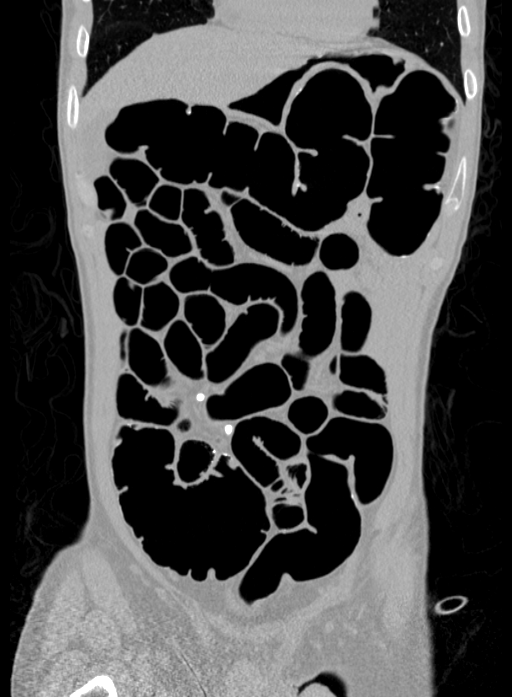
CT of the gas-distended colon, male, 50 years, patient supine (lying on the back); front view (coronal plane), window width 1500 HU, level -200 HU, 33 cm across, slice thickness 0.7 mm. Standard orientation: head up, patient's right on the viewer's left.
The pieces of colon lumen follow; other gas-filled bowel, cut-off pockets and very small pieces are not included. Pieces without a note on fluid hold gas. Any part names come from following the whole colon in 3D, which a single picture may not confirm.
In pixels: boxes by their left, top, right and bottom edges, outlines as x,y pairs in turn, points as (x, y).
Colon lumen: 5 pieces.
Transverse colon running into the hepatic flexure, across the midline, at outline (326,70,343,71,357,82,371,122,364,139,341,135,368,157,362,190,340,217,318,229,295,225,251,196,247,185,242,190,211,186,212,171,201,182,168,180,162,167,147,159,147,144,123,151,106,139,121,109,133,104,175,100,185,104,187,116,194,106,214,107,225,118,223,135,235,122,255,130,254,151,263,134,282,136,294,157,294,197,299,188,308,188,300,180,300,152,313,157,319,152,289,137,287,118,307,82): 4.2 cm wide. Cecum near the ascending colon, on the patient's right, at outline (123,427,168,431,173,440,173,456,163,467,172,471,173,486,185,490,210,476,223,477,215,467,224,456,231,470,239,467,260,490,269,526,259,530,265,535,264,540,243,568,219,579,216,570,209,567,200,580,192,577,190,567,181,574,155,562,145,551,144,536,135,534,120,503,120,495,129,487,118,488,115,482,113,457,116,447,123,442): 5.6 cm wide. Sigmoid colon, near the midline, at outline (263,364,276,365,283,371,290,392,287,399,279,405,236,418,212,417,207,408,209,398,225,395,228,387,245,372): 2.8 cm wide. Sigmoid colon, on the patient's left, at outline (334,418,379,424,389,434,390,469,381,491,371,501,362,502,356,491,356,457,349,454,343,459,333,453,318,454,346,470,349,497,359,516,356,544,349,555,322,576,295,579,283,572,272,592,248,601,240,586,272,538,304,529,318,533,308,521,305,498,312,477,308,456,312,452,307,440,318,435): 3.0 cm wide. Descending colon running into the left colic (splenic) flexure, on the patient's left, at (l=367, t=71, r=454, b=255): 3.7 cm wide.